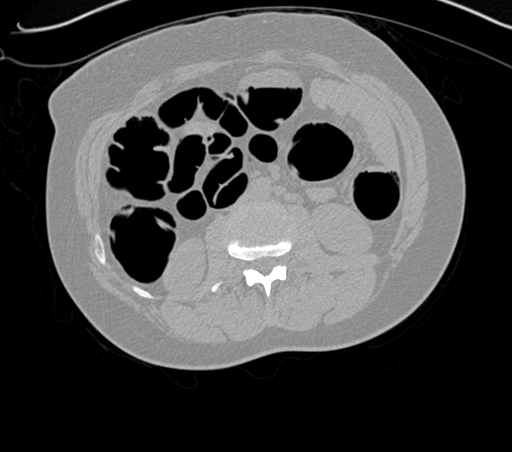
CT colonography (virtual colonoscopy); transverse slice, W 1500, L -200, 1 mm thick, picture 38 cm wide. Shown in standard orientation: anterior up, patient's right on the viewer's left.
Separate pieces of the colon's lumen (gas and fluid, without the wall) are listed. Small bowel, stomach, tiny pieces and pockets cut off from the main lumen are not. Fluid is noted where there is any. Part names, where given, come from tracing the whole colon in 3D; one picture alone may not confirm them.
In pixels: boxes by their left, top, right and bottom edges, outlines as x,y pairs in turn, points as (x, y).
The fluid lies against the front wall of the bowel, so the patient is prone (lying on the front).
The slice lies about 6 cm above the iliac crests. 5 separate pieces of colon lumen.
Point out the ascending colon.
On the patient's right, (l=111, t=208, r=174, b=282), 4.0 cm wide.
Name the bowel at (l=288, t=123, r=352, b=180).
Transverse colon, 3.9 cm wide.
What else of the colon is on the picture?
Transverse colon, on the patient's right, (l=107, t=117, r=168, b=199), 3.1 cm wide.
Transverse colon, near the midline, (l=238, t=69, r=301, b=130), 3.5 cm wide, fluid fills about 30%, untagged (20 HU), up to 16 mm deep, fluid at (l=248, t=69, r=301, b=89).
Descending colon, on the patient's left, (l=354, t=166, r=398, b=219), 3.3 cm wide, fluid fills about 5%, not tagged, about 60 HU, up to 6 mm deep, fluid at (l=364, t=166, r=387, b=173).